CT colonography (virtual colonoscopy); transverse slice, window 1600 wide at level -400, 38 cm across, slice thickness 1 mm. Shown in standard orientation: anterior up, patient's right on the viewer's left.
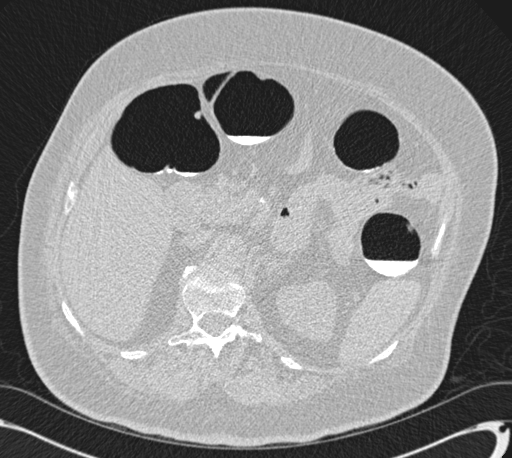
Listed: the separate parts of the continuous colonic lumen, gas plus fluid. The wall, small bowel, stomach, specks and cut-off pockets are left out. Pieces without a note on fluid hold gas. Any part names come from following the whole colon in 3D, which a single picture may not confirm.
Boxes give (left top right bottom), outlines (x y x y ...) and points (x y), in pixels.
The fluid lies against the back wall of the bowel, so the patient is supine.
The slice lies about 10 cm above the top of the iliac crests. Colon lumen: 5 pieces.
1. Colonic loop, on the patient's right: (112 84 219 176); 5.8 cm wide; a little fluid, tagged (650 HU), fluid at (163 167 196 176).
2. Colonic loop, near the midline: outline (225 73 228 73 225 75 214 90 210 99 208 99 205 95 203 87 206 81 213 76); 0.9 cm wide.
3. Colonic loop, near the midline: (214 71 293 143); 4.8 cm wide; fluid fills about 5%, tagged (1120 HU), up to 7 mm deep, fluid at (228 135 270 143).
4. Colonic loop, on the patient's left: (334 111 398 169); 4.2 cm wide.
5. Colonic loop, on the patient's left: (361 213 419 276); 3.8 cm wide; fluid fills about 20%, tagged (1130 HU), up to 15 mm deep, fluid at (366 257 417 276).